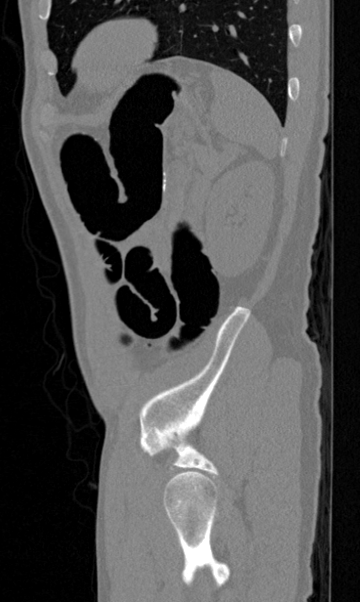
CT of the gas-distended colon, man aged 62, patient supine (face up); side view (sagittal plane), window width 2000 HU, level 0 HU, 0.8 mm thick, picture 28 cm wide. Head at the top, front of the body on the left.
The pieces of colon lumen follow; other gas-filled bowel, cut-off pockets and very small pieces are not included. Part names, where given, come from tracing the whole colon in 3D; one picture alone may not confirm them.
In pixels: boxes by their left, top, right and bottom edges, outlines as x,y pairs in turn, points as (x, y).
The plane lies 9 cm left of the midline. Colon lumen: 2 pieces.
Splenic flexure running into the transverse colon at outline (154,74,168,77,178,89,170,92,171,111,161,123,153,123,162,138,159,208,125,238,101,237,100,230,93,233,87,228,71,200,61,166,61,149,73,135,92,138,116,183,116,201,125,203,128,197,110,151,109,127,126,92,143,76): 4.0 cm wide, gas, with bright residue at its wall. Descending colon near the sigmoid colon at outline (184,227,199,242,199,250,208,260,217,282,218,297,216,311,209,318,209,323,199,327,203,330,174,347,171,341,180,340,181,329,186,324,180,317,181,301,171,277,174,233): 3.2 cm wide, filled with gas.